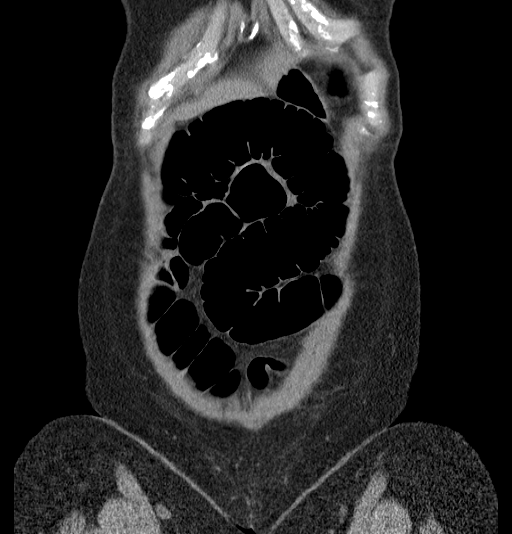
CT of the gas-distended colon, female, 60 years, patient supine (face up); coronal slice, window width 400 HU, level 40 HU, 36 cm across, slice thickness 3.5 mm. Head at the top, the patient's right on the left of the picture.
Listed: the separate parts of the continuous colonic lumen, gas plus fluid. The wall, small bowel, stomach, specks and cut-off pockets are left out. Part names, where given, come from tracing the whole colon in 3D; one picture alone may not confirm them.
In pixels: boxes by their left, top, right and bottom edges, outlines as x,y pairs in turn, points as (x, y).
10 separate pieces of colon lumen.
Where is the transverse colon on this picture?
Transverse colon running into the right colic (hepatic) flexure, across the midline, outline (257,99,280,102,283,112,289,106,295,114,301,110,323,126,321,136,330,138,324,154,340,159,344,211,339,234,332,235,335,243,313,269,295,261,295,275,278,273,270,285,243,289,256,294,252,309,270,290,279,307,284,288,313,278,319,312,297,329,247,341,231,334,232,323,219,328,206,311,206,264,229,241,245,240,252,225,260,223,268,235,265,222,272,217,283,221,282,213,288,208,296,213,298,205,309,216,308,210,319,212,318,205,326,202,300,201,306,190,295,193,288,181,296,175,284,177,273,163,283,154,275,154,272,144,267,156,260,150,255,157,249,139,244,141,248,157,239,164,226,157,231,171,216,178,210,170,212,181,199,190,178,174,189,191,183,194,165,175,178,135,190,138,191,126,204,123,215,109), 3.4 cm wide, filled with gas; on the patient's left, (l=322, t=278, r=334, b=302), 0.8 cm wide, filled with gas.
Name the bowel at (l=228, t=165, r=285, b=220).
Sigmoid colon, 3.2 cm wide, gas only.
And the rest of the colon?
Upper cecum or lowest ascending colon, on the patient's right, (l=154, t=295, r=170, b=316), 0.8 cm wide, no fluid.
Cecum near the ascending colon, on the patient's right, (l=159, t=303, r=196, b=352), 2.1 cm wide, no fluid.
Cecum near the ascending colon, on the patient's right, outline (200,329,203,330,206,336,205,342,187,363,182,364,181,361,177,358,177,353,187,340), 1.1 cm wide, no fluid.
Sigmoid colon, on the patient's right, outline (215,204,226,207,239,223,239,228,229,237,219,232,217,236,220,242,215,251,197,262,192,262,182,252,180,238,183,229,193,217,203,213,208,206), 2.6 cm wide, gas-filled, no fluid.
Cecum, on the patient's right, outline (214,340,228,350,232,356,232,362,228,370,212,384,203,385,192,367,193,363), 2.1 cm wide, gas only.
Cecum, near the midline, (l=218, t=375, r=234, b=388), 0.7 cm wide, gas-filled, no fluid.
Sigmoid colon, near the midline, (l=249, t=359, r=264, b=383), 1.0 cm wide, no fluid.